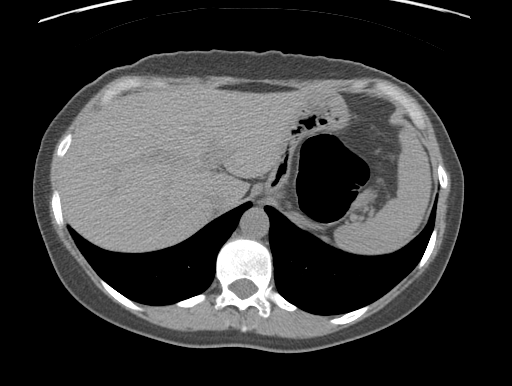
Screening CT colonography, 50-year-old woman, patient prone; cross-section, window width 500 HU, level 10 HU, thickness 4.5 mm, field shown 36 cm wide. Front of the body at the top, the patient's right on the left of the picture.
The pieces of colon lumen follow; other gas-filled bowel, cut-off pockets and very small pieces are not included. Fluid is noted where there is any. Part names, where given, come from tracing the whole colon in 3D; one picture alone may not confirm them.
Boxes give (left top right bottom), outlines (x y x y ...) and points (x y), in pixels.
Height: about 15 cm above the iliac crests. Colon lumen: one piece.
Left colic (splenic) flexure, on the patient's left, at (297 135 368 221): 3.9 cm wide.
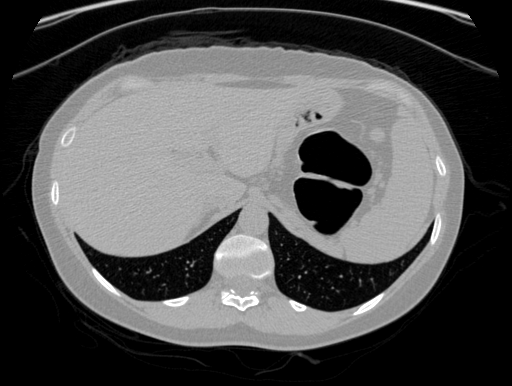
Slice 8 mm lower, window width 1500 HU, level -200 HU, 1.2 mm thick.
The open lumen of the colon shows in 2 places.
Left colic (splenic) flexure, on the patient's left, at (294 178 361 233): 2.8 cm wide. Left colic (splenic) flexure, on the patient's left, at (299 131 370 185): 3.0 cm wide.
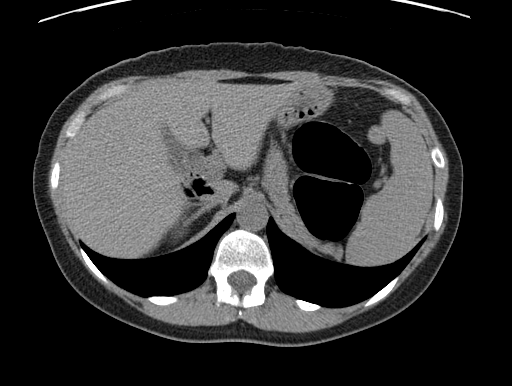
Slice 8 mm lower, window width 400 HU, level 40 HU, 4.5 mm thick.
Colon lumen: 2 pieces.
Left colic (splenic) flexure, on the patient's left, at (294 124 369 182): 3.0 cm wide. Descending colon near the left colic (splenic) flexure, on the patient's left, at (294 177 362 237): 3.5 cm wide.